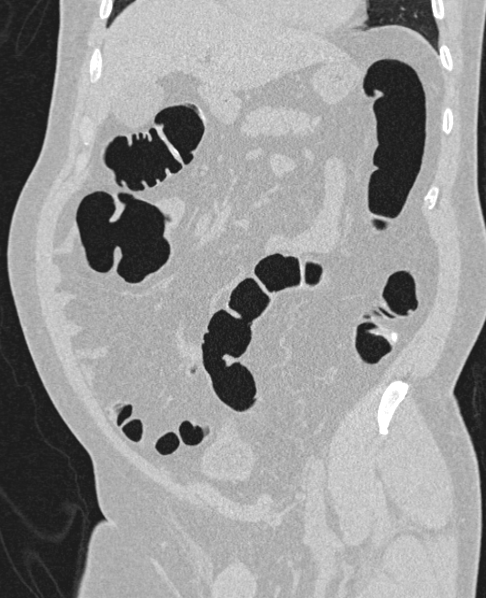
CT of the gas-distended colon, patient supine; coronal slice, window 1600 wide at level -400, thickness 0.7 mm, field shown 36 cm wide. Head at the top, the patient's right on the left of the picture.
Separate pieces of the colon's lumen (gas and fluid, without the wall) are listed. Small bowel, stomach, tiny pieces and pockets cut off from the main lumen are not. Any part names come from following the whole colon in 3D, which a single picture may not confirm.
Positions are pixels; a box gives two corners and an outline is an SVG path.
The open lumen of the colon shows in 9 places.
1. Cecum, on the patient's right: x1=77 y1=191 x2=169 y2=282; 3.5 cm wide; gas-filled, no fluid.
2. Transverse colon running into the hepatic flexure, on the patient's right: outline M152 128L181 167L175 172L165 167L164 178L161 181L156 178L151 186L142 179V189L130 188L123 179L120 180V185L115 171L106 164L108 146L117 137H125L127 145L131 146L133 134L135 139L139 140V133L143 139L146 137L151 142L153 138L149 130Z; 2.9 cm wide; gas-filled; some tagged residue lies along the wall.
3. Transverse colon, on the patient's right: outline M180 105L192 109L201 120L203 127L199 141L189 152L192 157L186 164L166 136L163 130L164 124L155 122L158 113L164 109Z; 2.8 cm wide; gas only.
4. Sigmoid colon, near the midline: outline M246 279L253 280L268 301L247 323L250 339L244 351L238 356L228 353L221 356L225 367L238 362L252 376L254 400L247 408L236 410L216 393L204 365L202 345L214 314L222 310L236 319L242 318L229 303L233 290Z; 2.9 cm wide; gas only.
5. Sigmoid colon, near the midline: x1=255 y1=254 x2=299 y2=290; 2.5 cm wide; gas-filled, no fluid.
6. Sigmoid colon, on the patient's left: x1=306 y1=264 x2=321 y2=283; 1.1 cm wide; gas only.
7. Descending colon, on the patient's left: outline M364 323L374 325L373 327L366 329V333H370L374 337H382L390 347L389 351L382 355L375 363H370L364 359L356 346L358 327Z; 1.8 cm wide; filled with gas.
8. Descending colon running into the left colic (splenic) flexure, on the patient's left: x1=364 y1=60 x2=424 y2=217; 3.6 cm wide; no fluid.
9. Descending colon, on the patient's left: x1=383 y1=271 x2=416 y2=314; 2.2 cm wide; gas only.